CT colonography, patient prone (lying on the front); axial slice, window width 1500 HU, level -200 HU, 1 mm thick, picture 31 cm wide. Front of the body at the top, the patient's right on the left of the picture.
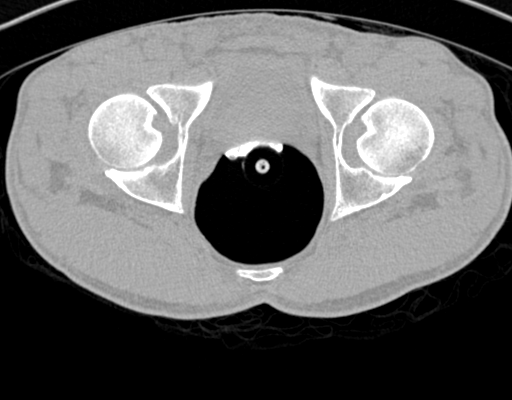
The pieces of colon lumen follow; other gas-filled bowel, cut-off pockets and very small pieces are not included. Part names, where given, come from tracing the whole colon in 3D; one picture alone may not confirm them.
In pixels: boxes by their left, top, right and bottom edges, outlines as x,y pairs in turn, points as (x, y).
The slice lies about 13 cm below the iliac crests. Colon lumen: one piece.
1. Rectum, near the midline: (l=195, t=145, r=322, b=263); 6.0 cm wide; gas, with bright residue at its wall.